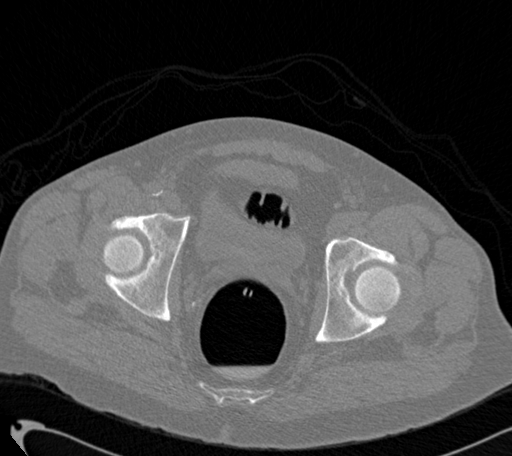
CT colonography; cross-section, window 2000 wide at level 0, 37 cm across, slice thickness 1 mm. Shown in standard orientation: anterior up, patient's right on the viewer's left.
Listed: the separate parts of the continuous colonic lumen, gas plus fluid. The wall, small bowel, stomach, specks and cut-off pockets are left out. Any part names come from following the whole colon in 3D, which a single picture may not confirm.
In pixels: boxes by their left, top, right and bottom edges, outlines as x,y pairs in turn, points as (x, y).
The fluid lies against the back wall of the bowel, so the patient is supine (face up).
Height: about 14 cm below the iliac crests. 2 separate pieces of colon lumen.
1. Rectum, near the midline: (l=200, t=281, r=285, b=379); 6.0 cm wide; fluid fills about 10%, about 150 HU, up to 12 mm deep, fluid at (l=210, t=364, r=272, b=379).
2. Sigmoid colon, near the midline: outline (256,192,260,195,257,202,260,207,263,205,267,194,275,195,280,198,279,210,284,215,286,212,288,217,287,225,282,226,282,215,276,224,273,218,269,220,266,219,264,222,262,222,258,220,254,214,249,216,247,206,252,195); 1.3 cm wide; no fluid.